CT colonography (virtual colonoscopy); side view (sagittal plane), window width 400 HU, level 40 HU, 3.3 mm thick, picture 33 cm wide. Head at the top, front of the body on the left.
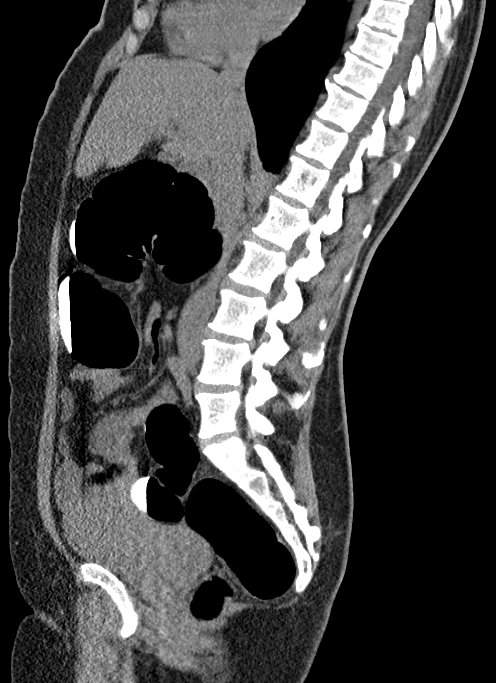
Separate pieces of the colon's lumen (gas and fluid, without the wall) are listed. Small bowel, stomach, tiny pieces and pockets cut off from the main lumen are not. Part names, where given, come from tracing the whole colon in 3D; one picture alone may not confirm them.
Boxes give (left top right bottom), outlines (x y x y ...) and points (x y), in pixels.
The fluid lies against the front wall of the bowel, so the patient is prone (face down).
The plane lies in the midline. Colon lumen: 6 pieces.
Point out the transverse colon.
(59 274 136 366), 4.5 cm wide, about 15% fluid, tagged (1370 HU), up to 10 mm deep, fluid at (59 278 73 351); transverse colon running into the hepatic flexure, (70 162 219 279), 4.6 cm wide, a little fluid, tagged (890 HU), up to 5 mm deep, fluid at (70 223 76 252).
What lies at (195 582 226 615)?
Rectum, 1.3 cm wide, gas only.
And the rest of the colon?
Sigmoid colon, outline (146 477 152 479 158 488 168 491 177 501 181 512 179 518 158 518 149 511 144 512 138 505 133 497 133 486 139 479), 1.8 cm wide, fluid fills about 35%, tagged bright, near 760 HU, up to 13 mm deep, fluid at (132 477 150 512).
Sigmoid colon, outline (164 406 173 407 184 418 187 425 186 435 197 453 195 464 181 490 175 489 160 476 160 471 165 471 167 466 153 456 146 436 150 416), 2.7 cm wide, filled with gas.
Upper rectum or lowest sigmoid colon, outline (205 480 214 480 231 491 270 528 272 541 283 546 293 567 292 578 284 590 268 597 256 595 243 583 228 558 189 523 190 498), 3.5 cm wide, gas only.